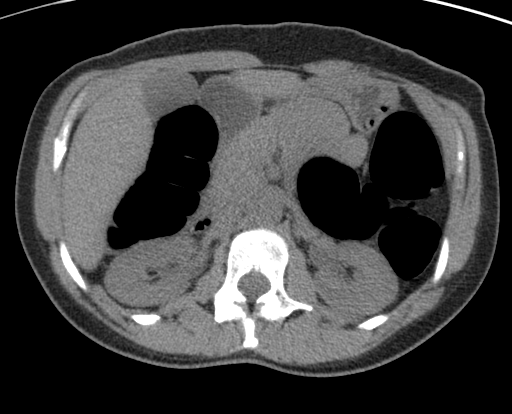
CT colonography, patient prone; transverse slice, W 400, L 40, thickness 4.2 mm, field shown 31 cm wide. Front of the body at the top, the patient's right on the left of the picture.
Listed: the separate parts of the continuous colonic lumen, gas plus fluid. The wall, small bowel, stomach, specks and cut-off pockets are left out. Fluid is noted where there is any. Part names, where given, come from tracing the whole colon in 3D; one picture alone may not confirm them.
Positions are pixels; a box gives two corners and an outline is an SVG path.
The slice lies about 10 cm above the top of the iliac crests. Colon lumen: 6 pieces.
1. Right colic (hepatic) flexure, on the patient's right: x1=112 y1=231 x2=132 y2=245; 0.7 cm wide.
2. Right colic (hepatic) flexure, on the patient's right: x1=116 y1=178 x2=196 y2=237; 3.1 cm wide.
3. Transverse colon running into the right colic (hepatic) flexure, on the patient's right: x1=149 y1=108 x2=215 y2=188; 2.7 cm wide.
4. Sigmoid colon, on the patient's left: x1=300 y1=161 x2=383 y2=237; 3.3 cm wide.
5. Splenic flexure running into the transverse colon, on the patient's left: x1=372 y1=114 x2=442 y2=196; 3.8 cm wide.
6. Descending colon near the splenic flexure, on the patient's left: x1=381 y1=220 x2=436 y2=276; 2.7 cm wide.